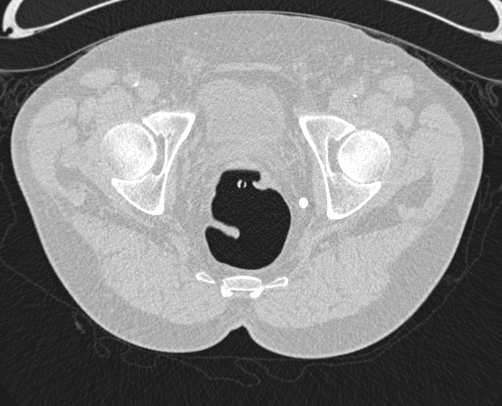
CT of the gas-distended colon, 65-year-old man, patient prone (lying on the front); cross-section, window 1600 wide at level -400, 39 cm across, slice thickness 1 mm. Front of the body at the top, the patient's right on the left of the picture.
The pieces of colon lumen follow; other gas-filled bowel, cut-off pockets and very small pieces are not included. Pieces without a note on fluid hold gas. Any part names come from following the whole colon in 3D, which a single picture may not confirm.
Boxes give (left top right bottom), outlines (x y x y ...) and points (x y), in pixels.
The slice lies about 13 cm below the iliac crests. One piece of colon lumen.
| Part | Side | Place | Width |
| --- | --- | --- | --- |
| rectum near the sigmoid colon | near the midline | (206 171 289 268) | 4.2 cm |